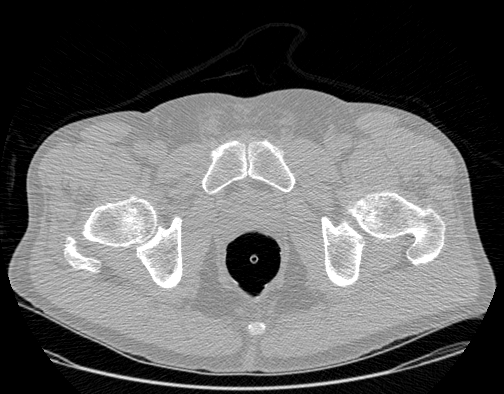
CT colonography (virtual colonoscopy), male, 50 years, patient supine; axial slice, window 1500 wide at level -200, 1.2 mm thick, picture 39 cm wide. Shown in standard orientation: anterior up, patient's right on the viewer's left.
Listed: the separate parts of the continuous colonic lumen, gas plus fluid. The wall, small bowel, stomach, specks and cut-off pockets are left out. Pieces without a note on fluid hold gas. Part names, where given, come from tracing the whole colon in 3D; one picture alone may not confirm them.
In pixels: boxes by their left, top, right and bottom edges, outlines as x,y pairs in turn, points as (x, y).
Level: about 18 cm below the top of the iliac crests. The open lumen of the colon shows in one place.
1. Rectum, near the midline: (l=226, t=233, r=279, b=295); 4.0 cm wide.